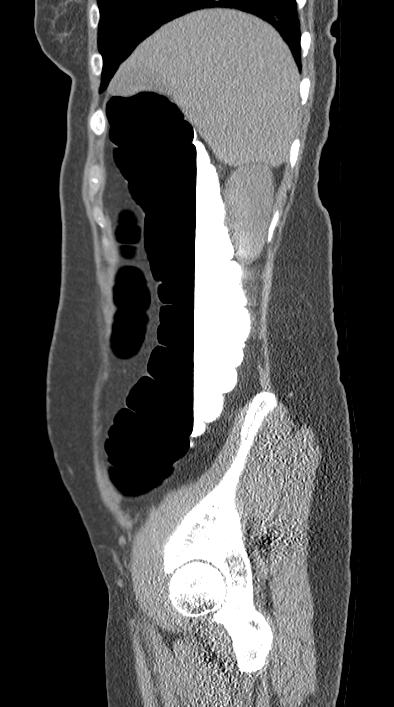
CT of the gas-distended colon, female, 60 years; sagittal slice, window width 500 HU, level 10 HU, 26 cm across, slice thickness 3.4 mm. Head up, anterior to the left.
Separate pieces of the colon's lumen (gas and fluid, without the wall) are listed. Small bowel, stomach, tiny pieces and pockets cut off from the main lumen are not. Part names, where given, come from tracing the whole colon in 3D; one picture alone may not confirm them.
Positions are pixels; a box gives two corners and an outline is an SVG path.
Patient supine (lying on the back): fluid settles along the back wall.
The plane lies 8 cm right of the midline. The open lumen of the colon shows in 3 places.
Ascending colon near the hepatic flexure at outline M149 93L176 107L215 170L222 224L232 246L229 260L241 269L249 330L234 368L236 380L221 394L217 416L187 437V448L154 485L132 493L114 479V470L127 471L111 462L107 442L123 409L139 414L127 404L131 390L143 377L158 381L148 369L151 356L157 348H171L159 341L161 308L176 304L160 298L164 281L155 278L148 256L147 213L116 161L120 145L110 136L116 124L110 123L107 105L113 98Z: 5.6 cm wide, about 35% fluid, tagged bright, near 1090 HU, up to 42 mm deep, fluid at x1=188 y1=137 x2=249 y2=436. Transverse colon at x1=115 y1=270 x2=147 y2=354: 1.9 cm wide, no fluid. Transverse colon at x1=119 y1=226 x2=136 y2=242: 1.1 cm wide, no fluid.